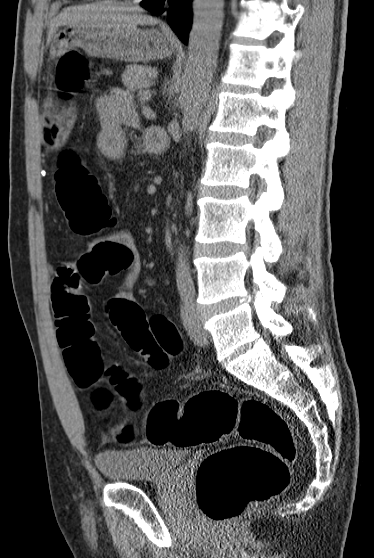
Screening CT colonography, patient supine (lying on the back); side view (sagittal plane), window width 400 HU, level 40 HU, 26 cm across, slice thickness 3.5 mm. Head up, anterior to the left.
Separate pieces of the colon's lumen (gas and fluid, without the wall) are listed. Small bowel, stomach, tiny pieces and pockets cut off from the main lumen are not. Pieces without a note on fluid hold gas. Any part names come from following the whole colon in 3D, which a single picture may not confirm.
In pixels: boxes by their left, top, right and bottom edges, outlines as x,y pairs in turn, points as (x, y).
The plane lies 2 cm left of the midline. The open lumen of the colon shows in 11 places.
Sigmoid colon at (l=52, t=293, r=87, b=314): 1.4 cm wide. Transverse colon at outline (74,167,82,167,84,176,94,179,93,183,98,187,99,193,93,196,91,201,95,203,104,197,109,211,108,217,101,226,89,232,72,228,68,212,60,203,57,193,57,184,66,178,57,178,56,173): 2.4 cm wide. Sigmoid colon at outline (79,317,86,317,83,321,90,323,93,329,92,334,80,342,95,345,101,369,91,382,82,385,71,374,64,355,66,350,77,344,71,342,61,345,57,334,62,327,57,324,57,321): 2.2 cm wide. Transverse colon at (l=58, t=54, r=85, b=89): 1.8 cm wide. Sigmoid colon at (l=58, t=269, r=70, b=284): 0.6 cm wide. Transverse colon at (l=60, t=154, r=76, b=164): 0.7 cm wide. Sigmoid colon at (l=119, t=380, r=137, b=394): 0.8 cm wide. Sigmoid colon at (l=148, t=401, r=177, b=443): 1.7 cm wide. Rectosigmoid region at (l=174, t=392, r=235, b=444): 3.1 cm wide. Rectum at (l=198, t=448, r=288, b=518): 3.8 cm wide. Rectum near the sigmoid colon at outline (248,402,256,402,263,407,264,405,283,422,290,436,289,440,293,450,292,458,284,456,271,442,240,433,240,426,245,414,245,404): 2.2 cm wide.